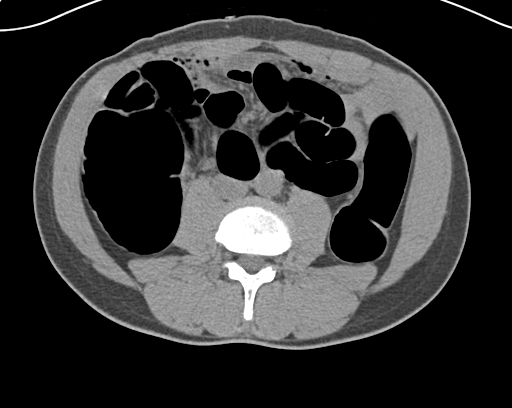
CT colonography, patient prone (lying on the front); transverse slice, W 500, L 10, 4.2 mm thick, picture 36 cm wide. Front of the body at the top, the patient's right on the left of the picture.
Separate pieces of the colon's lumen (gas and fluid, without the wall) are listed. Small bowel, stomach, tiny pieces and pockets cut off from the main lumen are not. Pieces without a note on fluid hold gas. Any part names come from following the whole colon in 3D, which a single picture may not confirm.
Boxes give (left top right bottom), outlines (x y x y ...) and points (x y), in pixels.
The slice lies about 2 cm above the top of the iliac crests. 3 separate pieces of colon lumen.
Loop of colon, on the patient's right, at (84 112 182 252): 5.6 cm wide. Loop of colon, on the patient's left, at (331 208 384 260): 3.0 cm wide. Loop of colon, on the patient's left, at outline (384 117 391 119 399 128 409 152 402 191 387 225 354 205 364 187 365 158 372 129): 3.0 cm wide.